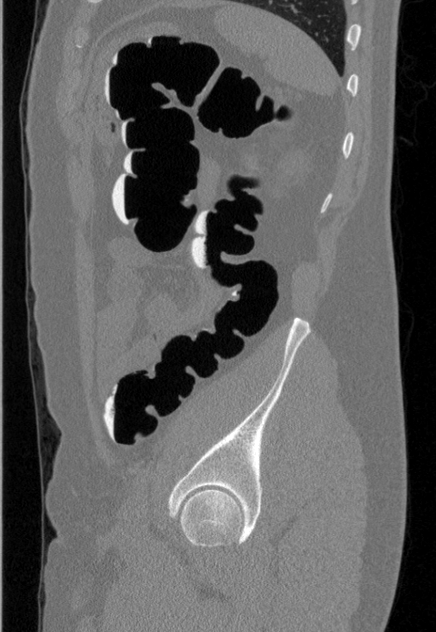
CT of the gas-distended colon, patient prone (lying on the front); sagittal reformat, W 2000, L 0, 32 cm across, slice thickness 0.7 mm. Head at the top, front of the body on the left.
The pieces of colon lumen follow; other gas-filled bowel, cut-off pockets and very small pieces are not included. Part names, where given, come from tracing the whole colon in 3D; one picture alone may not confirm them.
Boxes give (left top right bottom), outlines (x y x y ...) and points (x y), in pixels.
The plane lies 9 cm left of the midline. 3 separate pieces of colon lumen.
1. Splenic flexure running into the transverse colon: outline (156 37 177 38 180 45 196 43 210 47 218 61 190 105 181 102 174 88 158 81 150 84 168 100 159 105 161 109 176 108 191 119 193 135 188 143 198 154 195 185 179 200 187 209 194 206 195 212 179 242 159 251 139 240 135 231 138 216 121 219 114 208 113 190 119 175 126 172 127 154 146 149 123 143 122 122 133 122 136 118 122 118 104 95 105 72 117 66 120 51 132 43 151 48); 4.6 cm wide; fluid fills about 5%, tagged bright, near 820 HU, fluid at (104 69 111 102), (121 121 128 144) and outline (129 152 134 152 132 155 133 158 131 163 133 166 132 170 134 173 127 174 125 176 126 180 124 199 125 214 127 219 121 219 119 218 114 208 112 195 119 175 126 172 124 167 124 161).
2. Stretch from the sigmoid colon to the descending colon: outline (235 178 252 182 240 190 261 210 252 214 253 229 232 226 252 238 251 248 240 254 221 250 219 260 271 266 275 304 252 334 231 329 242 347 229 357 215 352 210 374 184 367 194 381 185 396 177 395 174 409 160 415 154 404 144 407 156 420 151 432 137 431 131 443 114 441 104 413 120 380 141 371 153 379 171 340 185 336 193 342 202 332 215 334 218 313 240 299 240 282 222 284 212 265 197 265 191 252 192 241 202 235 195 228 199 214 217 213 218 202 235 200 230 187); 3.0 cm wide; about 10% fluid, tagged bright, near 800 HU, up to 13 mm deep, fluid at (191 211 208 265) and (104 389 117 441).
3. Descending colon near the splenic flexure: outline (230 68 240 71 242 80 249 77 258 87 259 93 254 102 256 112 265 97 272 103 270 120 262 122 246 135 228 136 220 126 217 131 212 131 198 115 222 72); 3.5 cm wide; no fluid.